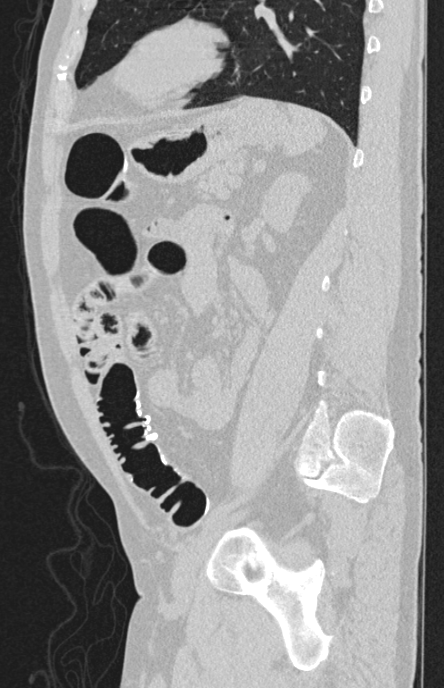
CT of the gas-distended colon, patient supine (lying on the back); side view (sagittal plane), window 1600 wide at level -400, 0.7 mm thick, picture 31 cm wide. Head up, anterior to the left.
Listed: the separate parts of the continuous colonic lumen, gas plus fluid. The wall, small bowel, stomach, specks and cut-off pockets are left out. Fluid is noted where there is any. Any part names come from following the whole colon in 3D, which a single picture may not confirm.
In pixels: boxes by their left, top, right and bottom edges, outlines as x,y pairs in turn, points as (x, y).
The plane lies 5 cm left of the midline. 5 separate pieces of colon lumen.
Transverse colon at (l=65, t=133, r=126, b=197): 3.6 cm wide, almost all gas. Transverse colon at (l=74, t=209, r=136, b=274): 3.1 cm wide. Sigmoid colon at outline (116,363,131,370,134,386,139,391,141,413,137,417,149,418,148,421,130,421,122,428,149,427,147,433,156,435,130,447,141,450,153,444,160,461,179,477,176,484,157,497,151,494,156,488,154,485,147,489,137,485,134,475,123,469,126,458,122,455,118,459,121,453,114,451,118,445,111,444,115,435,107,435,104,429,111,423,100,420,104,415,98,409,98,402,103,399,103,380): 2.6 cm wide, fluid fills about 5%, tagged (590 HU), up to 6 mm deep, fluid at (l=133, t=389, r=141, b=416) and (l=142, t=427, r=156, b=438). Transverse colon at (l=107, t=183, r=124, b=200): 0.7 cm wide. Sigmoid colon at outline (186,481,200,489,205,497,202,514,191,524,186,526,176,524,173,519,173,515,182,503,181,500,176,501,167,511,161,506,166,498,179,485,184,484): 1.7 cm wide, gas, with bright residue at its wall.